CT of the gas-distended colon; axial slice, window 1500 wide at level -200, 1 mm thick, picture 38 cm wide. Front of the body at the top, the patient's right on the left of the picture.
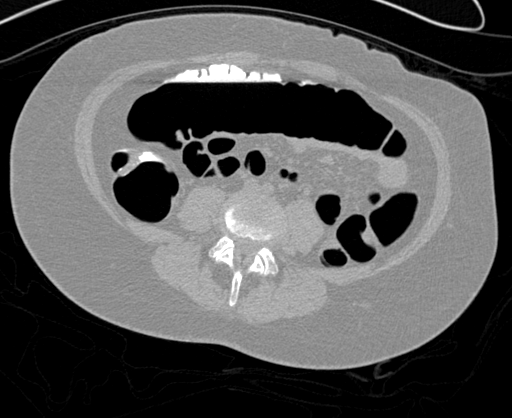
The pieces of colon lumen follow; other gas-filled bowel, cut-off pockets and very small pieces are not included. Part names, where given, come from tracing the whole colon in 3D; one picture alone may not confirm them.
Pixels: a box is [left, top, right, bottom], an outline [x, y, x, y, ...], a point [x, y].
Position: prone (lying on the front), as the fluid layers on the anterior side.
Level: about 2 cm above the iliac crests. 6 separate pieces of colon lumen.
Upper cecum or lowest ascending colon, on the patient's right, at [112, 153, 126, 170]: 1.0 cm wide, gas only. Upper cecum or lowest ascending colon, on the patient's right, at [114, 152, 177, 221]: 3.6 cm wide, 5% of it is fluid, tagged (760 HU), up to 10 mm deep, fluid at [137, 152, 162, 165]. Transverse colon, across the midline, at outline [213, 64, 233, 65, 246, 74, 275, 73, 283, 86, 289, 82, 300, 87, 320, 84, 335, 93, 352, 91, 391, 127, 374, 149, 274, 131, 214, 129, 197, 137, 188, 127, 187, 139, 178, 128, 174, 135, 181, 145, 175, 148, 133, 134, 128, 116, 136, 100, 187, 70]: 4.9 cm wide, fluid fills about 10%, contrast-tagged, about 740 HU, up to 16 mm deep, fluid at [165, 64, 283, 85]. Descending colon, on the patient's left, at outline [353, 215, 360, 215, 364, 218, 365, 226, 363, 230, 359, 231, 359, 236, 362, 242, 374, 251, 374, 254, 365, 261, 359, 261, 352, 258, 337, 237, 337, 230, 339, 227]: 1.7 cm wide, gas only. Descending colon, on the patient's left, at outline [398, 194, 413, 194, 415, 196, 416, 203, 412, 218, 397, 237, 384, 245, 371, 225, 370, 215]: 2.5 cm wide, gas only. Transverse colon, on the patient's left, at [383, 131, 405, 155]: 1.3 cm wide, filled with gas.